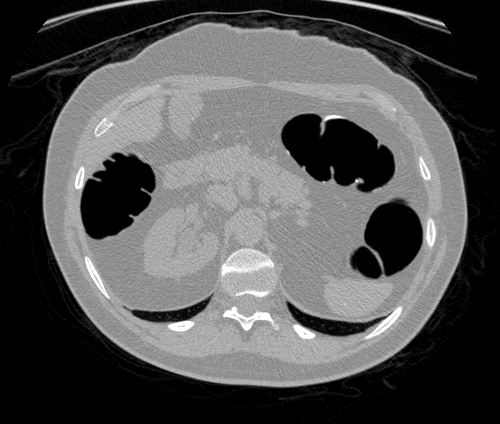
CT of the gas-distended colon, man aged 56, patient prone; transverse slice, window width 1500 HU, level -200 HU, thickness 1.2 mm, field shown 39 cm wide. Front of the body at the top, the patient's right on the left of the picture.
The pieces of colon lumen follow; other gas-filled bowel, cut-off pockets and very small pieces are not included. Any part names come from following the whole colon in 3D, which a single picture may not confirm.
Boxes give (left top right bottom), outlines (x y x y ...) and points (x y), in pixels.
Level: about 15 cm above the iliac crests. Colon lumen: 4 pieces.
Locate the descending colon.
On the patient's left, (352 247 380 277), 1.6 cm wide, no fluid; on the patient's left, (365 202 421 275), 4.2 cm wide, gas only.
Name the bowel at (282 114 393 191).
Transverse colon, 3.8 cm wide, gas, with bright residue at its wall.
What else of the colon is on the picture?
Right colic (hepatic) flexure, on the patient's right, (81 153 154 238), 3.8 cm wide, gas-filled, no fluid.